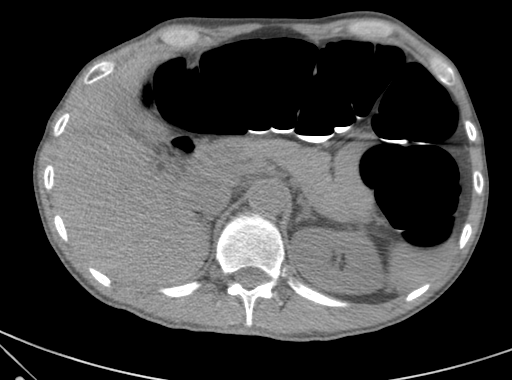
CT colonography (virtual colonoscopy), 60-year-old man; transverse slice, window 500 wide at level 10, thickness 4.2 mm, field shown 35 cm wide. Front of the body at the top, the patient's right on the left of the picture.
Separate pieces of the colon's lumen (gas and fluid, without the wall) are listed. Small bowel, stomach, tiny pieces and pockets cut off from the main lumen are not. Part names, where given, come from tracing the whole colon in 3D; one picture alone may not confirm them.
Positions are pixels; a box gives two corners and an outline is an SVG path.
Patient supine: fluid settles along the back wall.
The slice lies about 14 cm above the top of the iliac crests. 4 separate pieces of colon lumen.
1. Transverse colon, across the midline: x1=155 y1=39 x2=402 y2=141; 6.3 cm wide; a little fluid, tagged (300 HU), up to 6 mm deep, fluid at x1=335 y1=124 x2=348 y2=132, x1=246 y1=126 x2=293 y2=134 and x1=298 y1=133 x2=331 y2=141.
2. Descending colon near the left colic (splenic) flexure, on the patient's left: x1=362 y1=146 x2=458 y2=227; 4.8 cm wide; filled with gas.
3. Transverse colon near the left colic (splenic) flexure, on the patient's left: x1=373 y1=64 x2=455 y2=142; 3.8 cm wide; under 5% fluid, tagged (480 HU), up to 3 mm deep, fluid at x1=390 y1=138 x2=404 y2=142.
4. Descending colon, on the patient's left: outline M448 220H450L448 231L443 237L436 241L416 242L408 238L405 234L407 232L422 228L427 225L440 223Z; 1.2 cm wide; filled with gas.